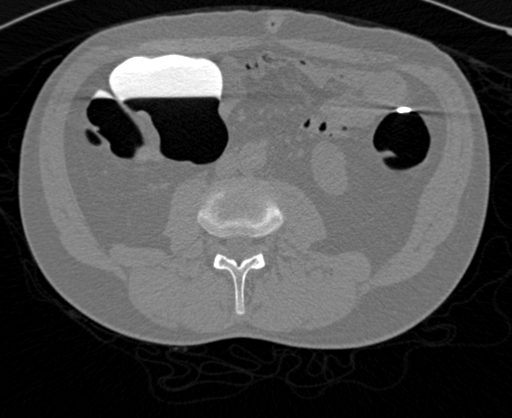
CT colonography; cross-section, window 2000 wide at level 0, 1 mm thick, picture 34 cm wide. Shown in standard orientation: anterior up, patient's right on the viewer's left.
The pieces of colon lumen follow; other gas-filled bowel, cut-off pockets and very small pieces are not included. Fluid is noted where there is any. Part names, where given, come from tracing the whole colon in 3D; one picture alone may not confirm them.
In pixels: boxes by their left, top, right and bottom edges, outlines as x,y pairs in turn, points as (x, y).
Patient prone: fluid settles along the anterior wall.
The slice lies about 4 cm above the top of the iliac crests. 2 separate pieces of colon lumen.
1. Stretch from the ascending colon to the cecum, on the patient's right: (l=87, t=54, r=227, b=163); 4.9 cm wide; about 40% fluid, contrast-tagged, about 960 HU, up to 32 mm deep, fluid at (l=94, t=54, r=218, b=101).
2. Descending colon, on the patient's left: (l=374, t=106, r=429, b=168); 2.9 cm wide; 5% of it is fluid, contrast-tagged, about 1580 HU, up to 6 mm deep, fluid at (l=392, t=106, r=414, b=114).
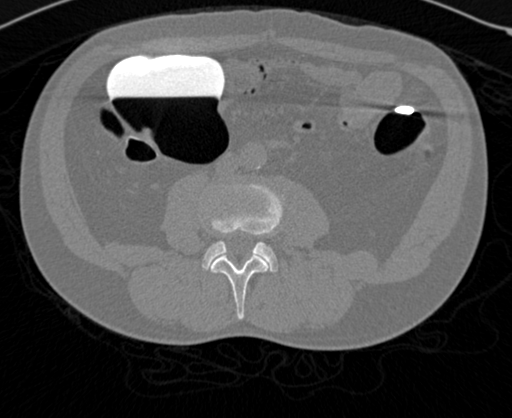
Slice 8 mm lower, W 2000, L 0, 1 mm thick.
Colon lumen: 3 pieces.
1. Ascending colon near the cecum, on the patient's right: (l=101, t=110, r=122, b=134); 0.9 cm wide.
2. Cecum, on the patient's right: (l=111, t=55, r=228, b=163); 5.3 cm wide; fluid fills about 45%, contrast-tagged, about 960 HU, up to 30 mm deep, fluid at (l=111, t=55, r=218, b=100).
3. Descending colon, on the patient's left: (l=375, t=105, r=424, b=153); 2.4 cm wide; 10% of it is fluid, tagged (2620 HU), up to 7 mm deep, fluid at (l=394, t=105, r=415, b=115).
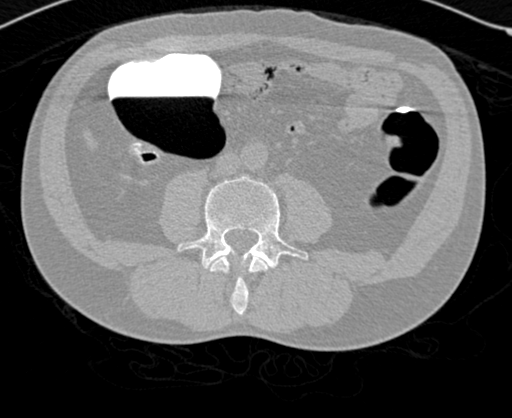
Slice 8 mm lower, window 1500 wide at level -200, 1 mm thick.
3 separate pieces of colon lumen.
1. Cecum, on the patient's right: (l=111, t=54, r=225, b=158); 5.7 cm wide; 45% of it is fluid, tagged bright, near 950 HU, up to 30 mm deep, fluid at (l=111, t=54, r=214, b=99).
2. Descending colon, on the patient's left: outline (394,176,414,183,406,194,397,202,393,204,386,204,382,202,374,203,373,199,377,195,377,189,379,186,389,178); 1.6 cm wide.
3. Descending colon, on the patient's left: (l=382, t=106, r=437, b=175); 2.3 cm wide; 5% of it is fluid, contrast-tagged, about 1530 HU, up to 5 mm deep, fluid at (l=395, t=106, r=414, b=113).